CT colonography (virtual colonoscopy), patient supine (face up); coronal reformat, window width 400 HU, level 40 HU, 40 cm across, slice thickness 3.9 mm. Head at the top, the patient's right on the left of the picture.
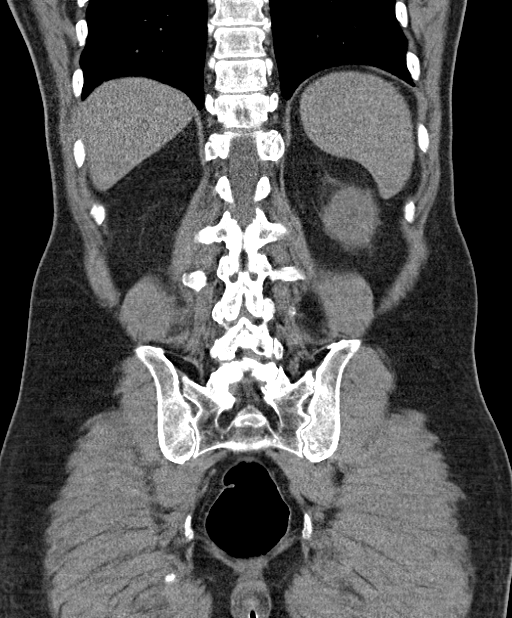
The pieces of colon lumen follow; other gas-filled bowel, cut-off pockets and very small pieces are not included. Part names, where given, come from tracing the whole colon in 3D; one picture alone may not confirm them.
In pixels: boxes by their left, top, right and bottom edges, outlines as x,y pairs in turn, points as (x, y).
The open lumen of the colon shows in one place.
| Part | Side | Place | Width | Content |
| --- | --- | --- | --- | --- |
| rectum | near the midline | (l=207, t=464, r=288, b=555) | 5.3 cm | filled with gas |